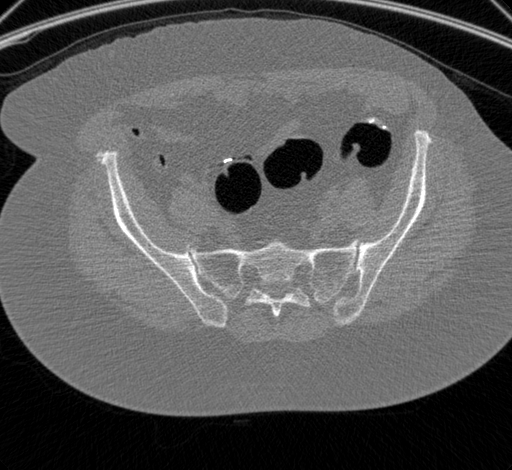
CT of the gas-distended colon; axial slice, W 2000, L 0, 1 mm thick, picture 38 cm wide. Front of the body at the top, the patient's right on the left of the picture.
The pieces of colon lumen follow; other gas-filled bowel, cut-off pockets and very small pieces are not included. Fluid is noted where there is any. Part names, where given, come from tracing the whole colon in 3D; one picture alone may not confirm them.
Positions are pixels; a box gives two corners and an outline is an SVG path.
Patient prone (face down): fluid settles along the front wall.
The slice lies about 5 cm below the iliac crests. Colon lumen: 3 pieces.
1. Sigmoid colon, near the midline: x1=216 y1=163 x2=260 y2=212; 2.6 cm wide.
2. Sigmoid colon, on the patient's left: x1=264 y1=140 x2=321 y2=187; 2.4 cm wide.
3. Sigmoid colon near the descending colon, on the patient's left: outline M369 118H375L387 128L386 131L389 133L390 140L387 156L379 164L371 166L365 165L359 160L357 155L362 148L357 141L350 144V150L343 153L344 150L342 149L345 146L343 145V139L348 132L355 124H361L363 120Z; 2.3 cm wide; fluid fills about 10%, contrast-tagged, about 270 HU, fluid at x1=362 y1=118 x2=387 y2=130.
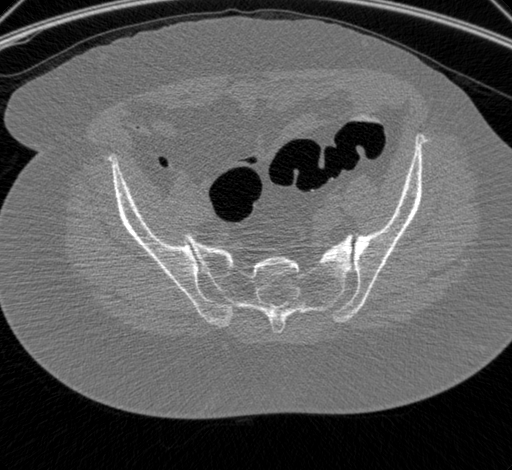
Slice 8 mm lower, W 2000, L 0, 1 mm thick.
Colon lumen: 2 pieces.
1. Sigmoid colon, near the midline: x1=210 y1=168 x2=261 y2=221; 3.1 cm wide.
2. Sigmoid colon near the descending colon, on the patient's left: outline M354 115L374 116L379 120L384 142L378 154L368 157L365 148L356 144L354 149L358 159L353 167H342L336 171L337 175L328 176L317 187L299 188L300 170L297 167L292 169L290 184L271 179L269 169L277 153L296 140H310L319 147L316 166L323 170L326 148L337 147L336 135Z; 2.2 cm wide; 5% of it is fluid, contrast-tagged, about 230 HU, up to 7 mm deep, fluid at x1=348 y1=115 x2=380 y2=124.
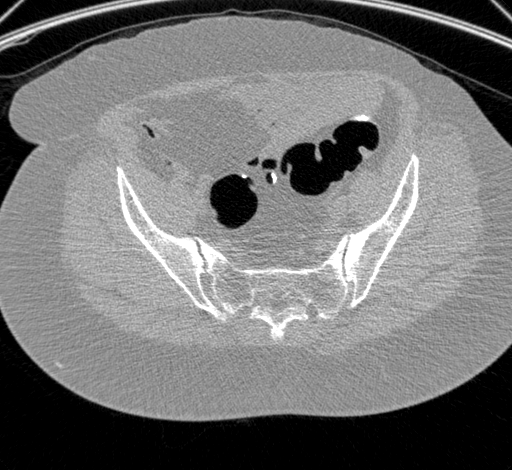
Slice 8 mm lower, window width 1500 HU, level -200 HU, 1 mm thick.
Colon lumen: 2 pieces.
1. Sigmoid colon, near the midline: x1=210 y1=175 x2=256 y2=226; 2.9 cm wide.
2. Sigmoid colon, on the patient's left: outline M360 115L369 117L376 129L375 146L372 149L358 145L356 151L360 160L352 165L354 168L344 169L340 173L342 176L331 180L321 192L308 194L296 190L291 183V162L285 163V172L282 170L286 153L296 145L312 144L313 157L320 162L323 159L320 144L326 140L336 144L335 130L350 118Z; 2.5 cm wide; a little fluid, contrast-tagged, about 640 HU, up to 6 mm deep, fluid at x1=350 y1=115 x2=370 y2=122.